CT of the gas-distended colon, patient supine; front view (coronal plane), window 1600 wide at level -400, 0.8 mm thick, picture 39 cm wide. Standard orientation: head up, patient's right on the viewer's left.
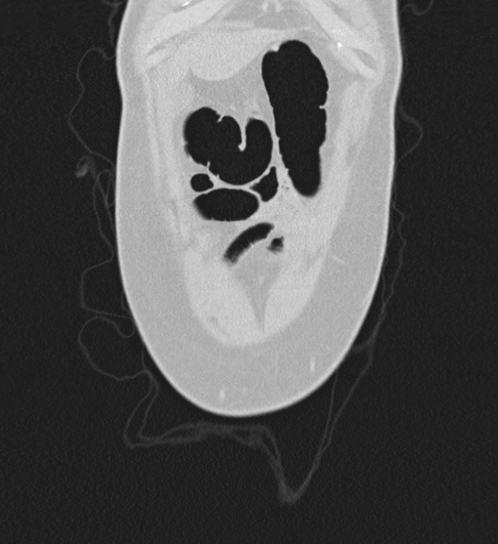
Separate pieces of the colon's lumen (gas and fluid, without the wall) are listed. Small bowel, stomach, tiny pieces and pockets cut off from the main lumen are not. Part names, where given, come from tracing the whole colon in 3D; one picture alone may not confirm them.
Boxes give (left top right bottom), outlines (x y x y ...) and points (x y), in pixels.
2 separate pieces of colon lumen.
| Part | Side | Place | Width | Content |
| --- | --- | --- | --- | --- |
| colon | on the patient's right | (185 108 271 183) | 3.1 cm | gas-filled, no fluid |
| colon | on the patient's left | (262 41 327 195) | 4.7 cm | gas-filled, no fluid |